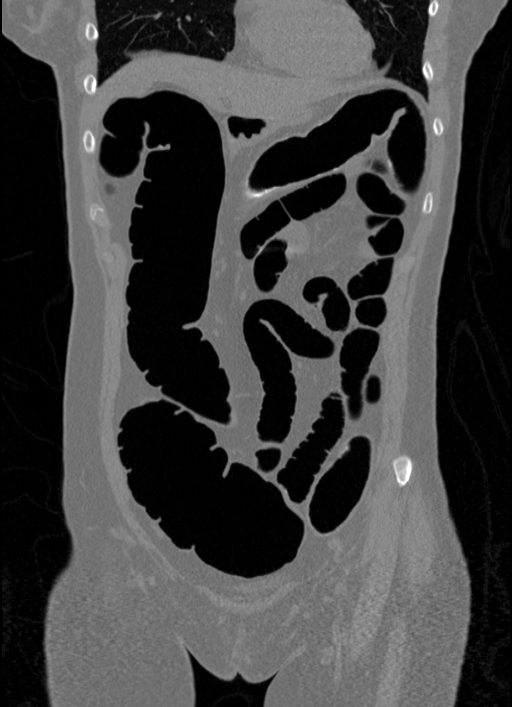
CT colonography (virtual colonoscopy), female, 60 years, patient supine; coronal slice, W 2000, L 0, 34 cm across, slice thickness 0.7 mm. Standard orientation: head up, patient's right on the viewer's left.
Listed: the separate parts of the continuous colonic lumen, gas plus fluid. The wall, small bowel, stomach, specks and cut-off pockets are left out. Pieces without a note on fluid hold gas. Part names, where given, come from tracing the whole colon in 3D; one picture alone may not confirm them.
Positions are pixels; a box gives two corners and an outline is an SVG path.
4 separate pieces of colon lumen.
1. Transverse colon running into the hepatic flexure, on the patient's right: outline M157 92L198 102L219 132L224 178L206 299L199 317L181 328L197 329L217 356L228 384L225 423L152 385L149 370L140 369L129 349L126 293L134 264L143 261L132 254V212L143 207L136 203L141 183L152 180L144 175L148 155L171 144L148 147L150 125L144 120L135 166L127 174H111L100 161L101 145L107 134L116 136L103 119L117 100Z; 5.4 cm wide.
2. Cecum near the ascending colon, on the patient's right: outline M161 400L178 407L174 415L187 412L213 432L215 442L208 449L220 448L225 452L223 478L231 465L238 463L278 490L284 504L302 523V536L290 561L271 572L253 576L224 572L202 560L193 543L190 548L178 547L160 526L161 517H151L135 499L128 483L132 468H126L121 460L120 450L124 448L118 444L123 430L120 425L131 409Z; 6.6 cm wide.
3. Stretch from the descending colon to the transverse colon, on the patient's left: outline M386 89L404 93L423 126L424 157L414 188L404 187L388 151L392 133L407 112L401 106L392 113L382 132H372L366 147L338 166L275 185L262 197H248L247 184L253 170L272 146L289 138H305L327 123L349 100Z; 2.9 cm wide; a little fluid, tagged (610 HU), fluid at x1=252 y1=193 x2=267 y2=198.
4. Sigmoid-descending junction, on the patient's left: outline M358 437L367 439L369 446L364 485L346 517L333 529L322 532L312 523L310 516V503L317 484L338 459L351 449L352 439Z; 2.9 cm wide.